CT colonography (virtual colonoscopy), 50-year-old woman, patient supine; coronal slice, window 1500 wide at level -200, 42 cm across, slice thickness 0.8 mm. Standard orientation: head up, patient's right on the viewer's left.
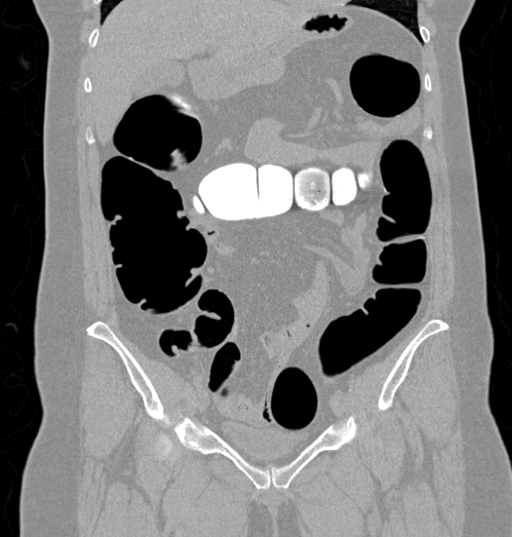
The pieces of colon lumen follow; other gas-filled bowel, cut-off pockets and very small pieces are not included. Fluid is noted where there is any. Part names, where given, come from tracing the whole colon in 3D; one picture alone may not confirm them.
In pixels: boxes by their left, top, right and bottom edges, outlines as x,y pairs in turn, points as (x, y).
Colon lumen: 8 pieces.
1. Ascending colon, on the patient's right: (l=101, t=156, r=206, b=312); 6.0 cm wide.
2. Right colic (hepatic) flexure, on the patient's right: (l=114, t=96, r=201, b=170); 5.0 cm wide.
3. Transverse colon, across the midline: (l=194, t=164, r=356, b=218); 4.5 cm wide; fluid-filled, almost no gas, tagged (840 HU).
4. Sigmoid colon, on the patient's left: (l=271, t=367, r=316, b=428); 3.7 cm wide.
5. Sigmoid colon near the descending colon, on the patient's left: outline (386,288,418,290,420,297,415,312,374,351,340,372,326,373,319,348,327,327,360,309,368,315,364,304,369,298,375,300,377,291); 3.9 cm wide.
6. Descending colon, on the patient's left: (l=350, t=55, r=419, b=116); 4.8 cm wide.
7. Descending colon, on the patient's left: (l=373, t=240, r=425, b=284); 3.1 cm wide.
8. Descending colon, on the patient's left: (l=377, t=140, r=430, b=240); 3.6 cm wide.